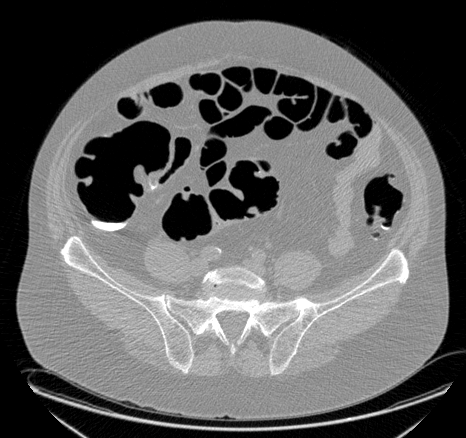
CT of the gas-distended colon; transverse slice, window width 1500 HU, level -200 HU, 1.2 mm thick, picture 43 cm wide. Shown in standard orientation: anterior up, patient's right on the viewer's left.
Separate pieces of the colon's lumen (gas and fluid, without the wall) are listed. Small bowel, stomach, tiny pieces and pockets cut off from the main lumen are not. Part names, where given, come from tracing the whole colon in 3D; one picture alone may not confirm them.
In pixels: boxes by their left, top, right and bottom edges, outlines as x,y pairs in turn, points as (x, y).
Patient supine (face up): fluid settles along the back wall.
Level: about 5 cm below the iliac crests. The open lumen of the colon shows in 4 places.
1. Cecum near the ascending colon, on the patient's right: outline (141,121,167,130,167,160,164,166,147,173,140,163,133,167,133,180,141,186,142,193,128,193,134,205,130,216,119,228,100,228,93,224,94,215,78,192,78,184,87,187,93,177,79,177,76,163,82,157,95,159,95,154,85,152,93,139,110,138); 4.0 cm wide; about 5% fluid, tagged (1180 HU), up to 14 mm deep, fluid at (l=92, t=216, r=126, b=230).
2. Sigmoid colon, on the patient's right: (l=163, t=193, r=210, b=240); 3.3 cm wide; no fluid.
3. Sigmoid colon, near the midline: outline (239,161,249,161,256,166,257,170,252,172,254,177,275,179,278,186,274,198,275,204,261,211,256,205,251,205,245,212,252,216,243,215,224,219,213,206,209,196,211,191,219,189,228,191,242,202,244,200,243,191,233,186,229,179,232,169); 2.5 cm wide; filled with gas.
4. Sigmoid colon near the descending colon, on the patient's left: outline (384,176,386,176,387,183,401,194,400,206,393,213,389,225,384,224,389,221,385,216,380,214,382,209,380,205,372,204,371,207,373,208,373,212,369,214,366,210,365,202,365,189,367,185,373,179); 2.3 cm wide; gas, with bright residue at its wall.
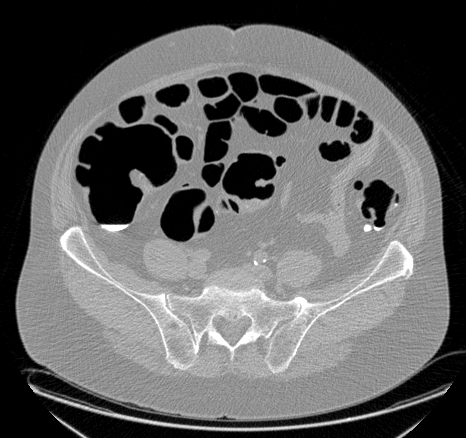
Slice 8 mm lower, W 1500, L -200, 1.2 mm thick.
5 separate pieces of colon lumen.
1. Cecum near the ascending colon, on the patient's right: outline (108,123,122,129,137,125,157,127,170,139,175,163,171,177,157,185,135,167,128,172,130,183,142,194,131,220,119,230,101,226,92,212,90,187,82,185,76,176,77,166,91,168,90,163,79,160,82,144,90,136,101,141,103,136,96,130); 4.3 cm wide; a little fluid, tagged (1460 HU), up to 7 mm deep, fluid at (l=101, t=223, r=127, b=230).
2. Sigmoid colon, on the patient's right: (l=161, t=189, r=204, b=240); 2.8 cm wide; gas only.
3. Sigmoid colon, on the patient's right: (l=199, t=207, r=213, b=231); 1.2 cm wide; no fluid.
4. Sigmoid colon, near the midline: (l=223, t=154, r=275, b=198); 2.7 cm wide; filled with gas.
5. Sigmoid colon, on the patient's left: outline (377,180,383,182,392,190,392,193,385,208,383,216,384,223,381,228,378,230,371,229,368,231,367,226,374,227,374,222,377,219,377,216,376,210,373,206,366,207,369,217,364,215,362,208,363,202,366,200,364,191); 2.3 cm wide; 5% of it is fluid, contrast-tagged, about 820 HU, up to 6 mm deep, fluid at (l=367, t=225, r=381, b=231).
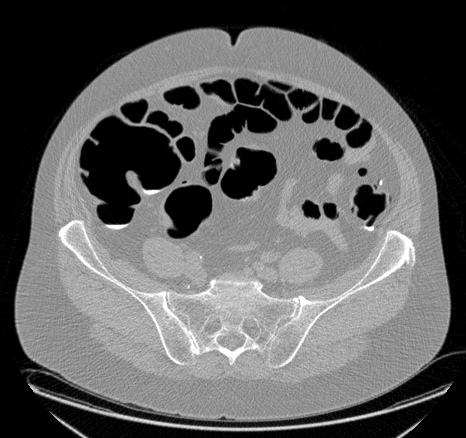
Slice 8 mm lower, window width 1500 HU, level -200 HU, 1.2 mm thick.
4 separate pieces of colon lumen.
1. Cecum near the ascending colon, on the patient's right: outline (112,116,125,125,150,128,165,136,180,164,172,181,150,194,144,192,134,170,125,171,126,183,139,201,128,206,133,209,132,215,118,229,107,227,99,217,98,206,108,204,90,191,82,177,87,178,90,172,80,163,85,142,89,140,95,146,99,143,92,131); 4.2 cm wide; under 5% fluid, tagged bright, near 820 HU, up to 6 mm deep, fluid at (l=144, t=188, r=159, b=194) and (l=105, t=223, r=126, b=229).
2. Sigmoid colon, on the patient's right: (l=165, t=186, r=211, b=237); 3.6 cm wide; gas only.
3. Sigmoid colon, near the midline: outline (239,148,271,154,275,160,276,170,271,179,265,184,258,184,249,195,235,198,223,191,221,181,229,169,235,170,236,167,240,166,241,160,237,154); 3.1 cm wide; gas-filled, no fluid.
4. Sigmoid colon, on the patient's left: outline (364,185,368,185,370,187,372,194,384,195,383,209,376,215,370,224,372,229,366,229,365,227,368,226,369,221,373,218,373,214,369,214,365,219,360,217,358,215,359,207,354,201,359,188); 1.9 cm wide; filled with gas.